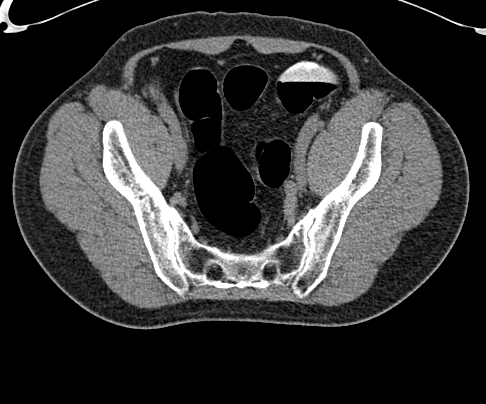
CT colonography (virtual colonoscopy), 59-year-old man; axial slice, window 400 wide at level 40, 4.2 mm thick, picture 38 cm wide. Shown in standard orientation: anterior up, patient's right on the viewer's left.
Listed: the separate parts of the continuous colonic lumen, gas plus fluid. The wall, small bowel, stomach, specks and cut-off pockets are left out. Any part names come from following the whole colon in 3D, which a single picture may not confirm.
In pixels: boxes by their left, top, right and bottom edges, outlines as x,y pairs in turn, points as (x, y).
Position: prone (face down), as the fluid layers on the front side.
The slice lies about 8 cm below the iliac crests. Colon lumen: 6 pieces.
1. Colon, on the patient's right: (l=180, t=71, r=219, b=118); 2.7 cm wide; gas-filled, no fluid.
2. Colon, on the patient's right: (l=194, t=118, r=218, b=147); 1.8 cm wide; filled with gas.
3. Colon, near the midline: (l=194, t=150, r=255, b=232); 4.3 cm wide; filled with gas.
4. Colon, near the midline: (l=225, t=67, r=266, b=107); 2.8 cm wide; no fluid.
5. Colon, near the midline: (l=262, t=141, r=289, b=185); 2.0 cm wide; gas only.
6. Colon, on the patient's left: (l=278, t=61, r=335, b=111); 2.8 cm wide; fluid fills about 50%, near 180 HU, up to 20 mm deep, fluid at (l=278, t=61, r=335, b=85).